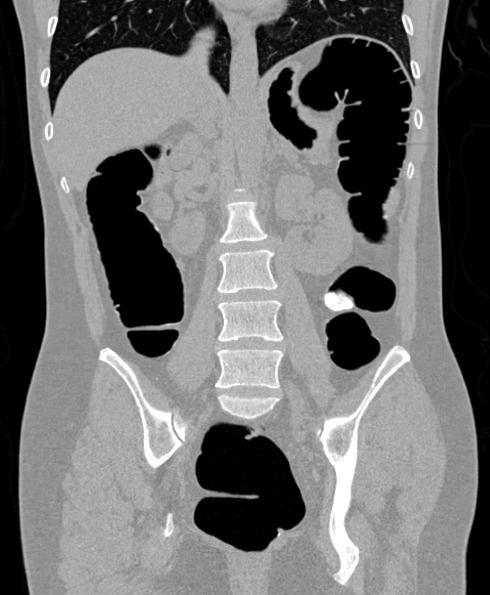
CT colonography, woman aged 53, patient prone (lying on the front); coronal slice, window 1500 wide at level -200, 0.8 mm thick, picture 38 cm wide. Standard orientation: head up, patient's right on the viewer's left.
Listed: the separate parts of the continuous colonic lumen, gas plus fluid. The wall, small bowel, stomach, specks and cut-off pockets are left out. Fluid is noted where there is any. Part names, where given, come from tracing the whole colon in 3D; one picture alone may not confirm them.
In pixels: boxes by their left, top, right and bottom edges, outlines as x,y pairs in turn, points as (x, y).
Colon lumen: 7 pieces.
| Part | Side | Place | Width | Content |
| --- | --- | --- | --- | --- |
| hepatic flexure running into the ascending colon | on the patient's right | outline (130,150,138,150,151,167,149,181,135,192,140,202,135,209,158,233,179,273,182,315,176,322,128,327,116,309,120,304,114,304,111,296,88,210,87,187,92,178,103,173,97,170,100,164) | 5.3 cm | gas |
| ascending colon near the cecum | on the patient's right | (l=128, t=330, r=177, b=356) | 2.0 cm | gas |
| hepatic flexure | on the patient's right | (l=145, t=146, r=159, b=158) | 0.8 cm | gas |
| rectum near the sigmoid colon | across the midline | (l=194, t=424, r=304, b=550) | 4.5 cm | gas |
| descending colon running into the left colic (splenic) flexure | on the patient's left | outline (343,38,385,48,399,67,392,71,401,70,405,78,399,83,410,89,408,106,400,109,408,113,405,140,396,142,404,145,404,156,380,205,385,231,377,241,354,225,349,201,362,193,347,191,338,175,340,163,350,159,339,154,339,146,351,141,338,137,338,125,346,107,362,101,345,102,346,87,341,98,333,91,333,108,317,110,299,94,324,49) | 4.2 cm | gas |
| descending colon | on the patient's left | (l=324, t=267, r=394, b=310) | 3.1 cm | 20% of it is fluid, tagged (930 HU), fluid at (l=324, t=289, r=353, b=308) |
| descending colon near the sigmoid colon | on the patient's left | (l=326, t=312, r=379, b=369) | 3.2 cm | gas |